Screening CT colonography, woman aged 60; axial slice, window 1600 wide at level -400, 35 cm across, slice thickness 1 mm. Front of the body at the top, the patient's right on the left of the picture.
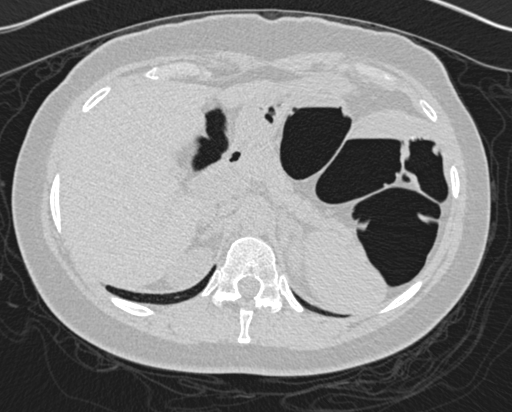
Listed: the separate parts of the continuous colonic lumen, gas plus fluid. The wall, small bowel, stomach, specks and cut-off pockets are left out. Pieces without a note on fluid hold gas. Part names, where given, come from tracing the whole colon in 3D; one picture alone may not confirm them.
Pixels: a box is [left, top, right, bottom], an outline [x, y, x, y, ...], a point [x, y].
The fluid lies against the front wall of the bowel, so the patient is prone.
The slice lies about 16 cm above the top of the iliac crests. Colon lumen: 4 pieces.
1. Loop of colon, on the patient's right: outline [218, 109, 224, 117, 222, 131, 227, 142, 226, 148, 215, 161, 199, 169, 195, 168, 193, 161, 201, 146, 199, 140, 201, 138, 210, 139, 206, 129, 206, 115]; 1.5 cm wide.
2. Loop of colon, on the patient's left: [281, 93, 350, 178]; 3.9 cm wide; 10% of it is fluid, untagged (40 HU), up to 11 mm deep, fluid at [300, 93, 342, 108].
3. Loop of colon, on the patient's left: outline [383, 110, 410, 113, 430, 126, 434, 134, 431, 152, 441, 157, 445, 198, 439, 201, 424, 191, 416, 174, 405, 167, 411, 152, 409, 141, 402, 139, 400, 167, 394, 172, 393, 181, 345, 201, 322, 200, 316, 192, 317, 183, 350, 139, 355, 124, 361, 117]; 3.9 cm wide; about 25% fluid, untagged (50 HU), up to 23 mm deep, fluid at [350, 110, 434, 142].
4. Loop of colon, on the patient's left: [353, 188, 439, 285]; 4.3 cm wide.